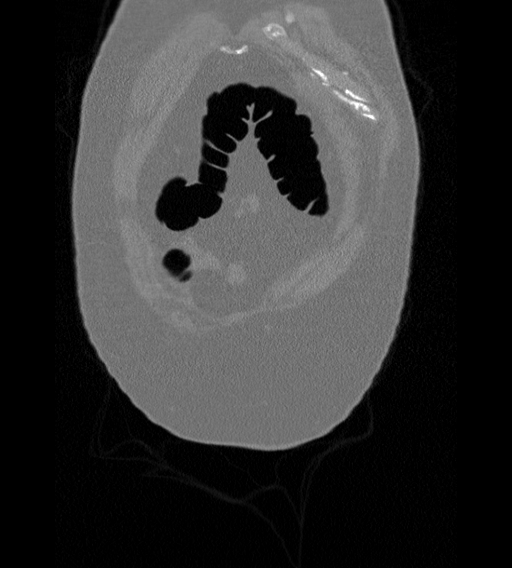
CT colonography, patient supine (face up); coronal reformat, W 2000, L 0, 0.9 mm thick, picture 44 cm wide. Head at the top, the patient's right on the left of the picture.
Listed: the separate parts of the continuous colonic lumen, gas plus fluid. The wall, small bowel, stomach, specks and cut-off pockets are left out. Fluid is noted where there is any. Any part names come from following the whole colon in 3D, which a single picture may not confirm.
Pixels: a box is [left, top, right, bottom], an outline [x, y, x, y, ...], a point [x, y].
Colon lumen: 4 pieces.
1. Colonic loop, on the patient's right: outline [203, 162, 225, 173, 223, 189, 216, 192, 221, 198, 220, 205, 209, 216, 198, 216, 192, 225, 183, 229, 172, 229, 157, 215, 158, 201, 163, 190, 176, 179, 184, 181, 185, 187, 202, 184, 199, 178]; 3.6 cm wide.
2. Colonic loop, on the patient's right: [164, 250, 188, 274]; 1.8 cm wide.
3. Colonic loop, on the patient's right: outline [205, 143, 209, 147, 226, 156, 227, 161, 224, 167, 210, 162, 205, 158, 202, 152]; 1.1 cm wide.
4. Colonic loop, across the midline: outline [240, 84, 272, 89, 294, 101, 295, 115, 309, 120, 309, 136, 316, 145, 315, 160, 326, 196, 323, 213, 309, 212, 317, 197, 304, 209, 298, 209, 288, 199, 291, 193, 282, 194, 278, 187, 284, 177, 275, 179, 270, 172, 268, 164, 276, 155, 266, 158, 260, 151, 261, 137, 255, 136, 255, 128, 273, 113, 272, 109, 254, 121, 255, 102, 245, 105, 248, 118, 240, 118, 247, 128, 244, 136, 238, 140, 225, 133, 235, 143, 230, 152, 203, 136, 209, 98]; 3.9 cm wide.